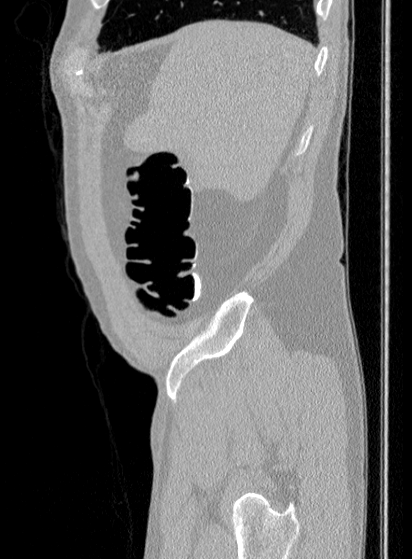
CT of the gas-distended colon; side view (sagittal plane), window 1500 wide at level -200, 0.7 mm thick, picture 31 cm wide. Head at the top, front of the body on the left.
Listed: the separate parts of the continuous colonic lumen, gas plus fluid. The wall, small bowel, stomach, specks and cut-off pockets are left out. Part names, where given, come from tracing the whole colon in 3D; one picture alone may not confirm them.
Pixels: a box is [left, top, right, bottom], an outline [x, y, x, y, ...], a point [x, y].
Position: supine, as the fluid layers on the back side.
The plane lies 12 cm right of the midline. The open lumen of the colon shows in one place.
| Part | Place | Width | Content |
| --- | --- | --- | --- |
| right colic (hepatic) flexure running into the ascending colon | [125, 153, 200, 316] | 3.4 cm | a little fluid, contrast-tagged, about 880 HU, fluid at [185, 263, 200, 301] |